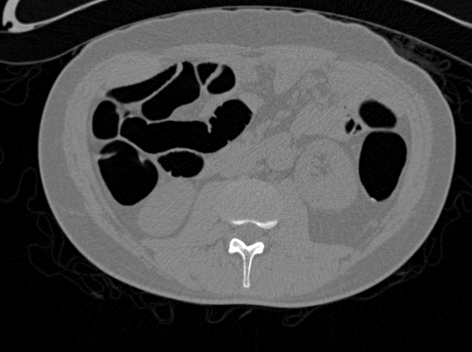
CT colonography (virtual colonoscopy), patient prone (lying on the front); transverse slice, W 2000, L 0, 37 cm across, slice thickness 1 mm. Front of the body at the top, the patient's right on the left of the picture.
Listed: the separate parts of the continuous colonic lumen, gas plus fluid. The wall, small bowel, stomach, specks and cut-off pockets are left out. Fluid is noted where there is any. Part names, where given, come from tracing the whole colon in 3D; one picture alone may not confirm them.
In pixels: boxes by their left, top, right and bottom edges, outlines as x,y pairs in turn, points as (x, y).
Height: about 7 cm above the iliac crests. 3 separate pieces of colon lumen.
Colonic loop, on the patient's right, at outline (114,141,131,146,136,151,140,164,143,166,146,160,149,161,157,173,151,190,132,204,119,202,101,173,99,160,108,159,117,153,101,151): 3.2 cm wide. Colonic loop, on the patient's left, at (l=359, t=132, r=405, b=200): 3.5 cm wide. Colonic loop, on the patient's left, at (l=360, t=102, r=395, b=126): 1.8 cm wide.